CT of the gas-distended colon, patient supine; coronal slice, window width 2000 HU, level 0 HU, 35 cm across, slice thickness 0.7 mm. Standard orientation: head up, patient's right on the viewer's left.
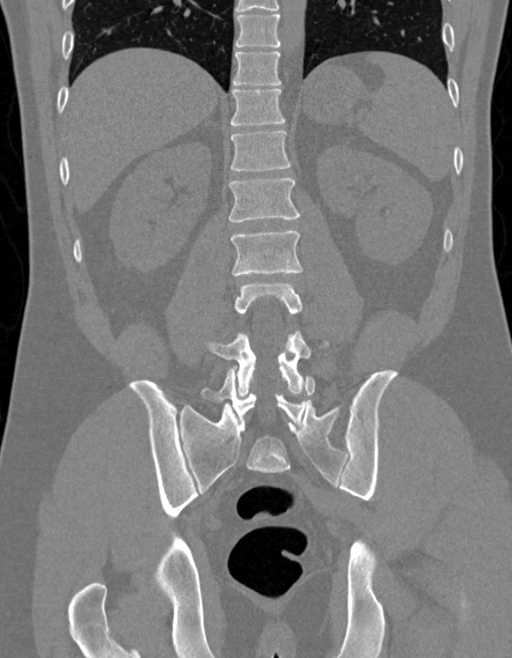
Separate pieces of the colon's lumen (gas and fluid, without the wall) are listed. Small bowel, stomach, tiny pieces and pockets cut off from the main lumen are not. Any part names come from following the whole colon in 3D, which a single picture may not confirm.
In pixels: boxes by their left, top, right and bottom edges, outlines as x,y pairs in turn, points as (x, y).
The open lumen of the colon shows in 2 places.
Rectum, near the midline, at (l=228, t=527, r=306, b=596): 3.5 cm wide, gas-filled, no fluid. Upper rectum or lowest sigmoid colon, near the midline, at (l=237, t=487, r=291, b=518): 1.7 cm wide, filled with gas.